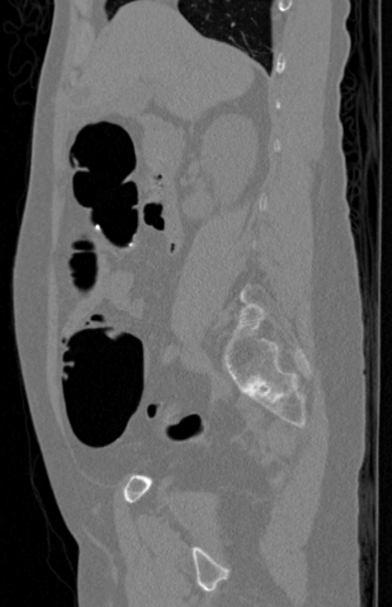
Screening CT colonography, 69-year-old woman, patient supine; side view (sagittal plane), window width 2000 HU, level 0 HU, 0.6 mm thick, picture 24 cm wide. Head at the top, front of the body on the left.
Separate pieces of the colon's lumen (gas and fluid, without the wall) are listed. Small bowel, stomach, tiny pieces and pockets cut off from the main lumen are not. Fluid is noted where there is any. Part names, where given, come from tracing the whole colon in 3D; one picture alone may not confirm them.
Positions are pixels; a box gives two corners and an outline is an SVG path.
The plane lies 4 cm right of the midline. 5 separate pieces of colon lumen.
1. Cecum-ascending junction: x1=63 y1=329 x2=142 y2=446; 4.6 cm wide.
2. Transverse colon: x1=70 y1=252 x2=95 y2=288; 1.4 cm wide.
3. Transverse colon near the right colic (hepatic) flexure: x1=71 y1=122 x2=136 y2=245; 3.2 cm wide.
4. Transverse colon: x1=74 y1=241 x2=92 y2=250; 0.5 cm wide.
5. Sigmoid colon: x1=168 y1=415 x2=199 y2=438; 1.1 cm wide.